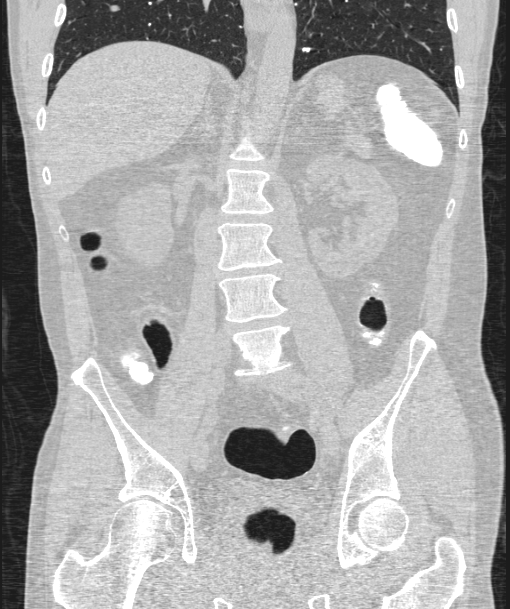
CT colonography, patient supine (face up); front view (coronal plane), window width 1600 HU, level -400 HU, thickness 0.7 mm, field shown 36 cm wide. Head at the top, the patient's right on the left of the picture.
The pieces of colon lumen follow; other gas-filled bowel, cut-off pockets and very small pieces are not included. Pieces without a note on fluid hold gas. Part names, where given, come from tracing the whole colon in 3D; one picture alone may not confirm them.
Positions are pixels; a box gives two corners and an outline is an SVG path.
The open lumen of the colon shows in 8 places.
Ascending colon, on the patient's right, at x1=81 y1=234 x2=99 y2=249: 1.1 cm wide. Ascending colon, on the patient's right, at x1=92 y1=257 x2=104 y2=268: 0.7 cm wide. Cecum, on the patient's right, at outline M131 353H136L138 356L135 359L147 365L148 371L150 373V375L147 377L151 378V380H149L146 383H140L132 379L130 373L121 363L122 358L125 355H130Z: 1.4 cm wide, filled with fluid, tagged bright, near 980 HU. Sigmoid colon near the rectum, near the midline, at x1=225 y1=428 x2=314 y2=478: 3.1 cm wide. Rectum, near the midline, at outline M265 510H274L277 515L288 517L294 523L292 540L289 542L288 547L283 548L281 551H275L277 549H274V543L268 537L265 540L257 539L258 537L253 538L249 536L246 530L245 525L249 518Z: 1.9 cm wide. Descending colon, on the patient's left, at x1=360 y1=298 x2=385 y2=328: 1.6 cm wide, a trace of fluid. Junction of the sigmoid and descending colon, on the patient's left, at x1=363 y1=331 x2=384 y2=337: 0.5 cm wide, fluid-filled, almost no gas, contrast-tagged, about 370 HU. Descending colon near the left colic (splenic) flexure, on the patient's left, at outline M387 84L398 89L400 100L405 102L408 111L425 124L422 131L434 132L441 148L439 163H420L411 157L410 147L404 153L389 143L381 105L377 99L379 88Z: 2.5 cm wide, filled with fluid, tagged (1250 HU).